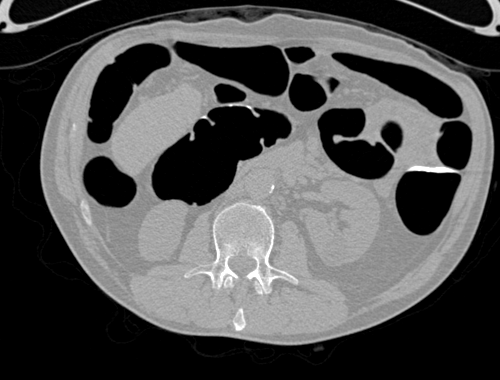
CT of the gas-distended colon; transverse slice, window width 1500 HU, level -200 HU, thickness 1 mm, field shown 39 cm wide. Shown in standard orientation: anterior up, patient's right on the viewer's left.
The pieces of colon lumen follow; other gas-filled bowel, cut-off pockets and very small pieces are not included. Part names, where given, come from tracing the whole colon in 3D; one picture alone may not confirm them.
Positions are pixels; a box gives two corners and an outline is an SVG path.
Patient prone (face down): fluid settles along the anterior wall.
Height: about 7 cm above the iliac crests. 5 separate pieces of colon lumen.
1. Colon, on the patient's right: x1=84 y1=157 x2=135 y2=206; 2.8 cm wide; no fluid.
2. Colon, on the patient's right: outline M142 44L165 48L169 55L168 64L154 69L138 84H131V93L111 123L108 138L101 142L93 141L88 135V124L93 121L89 110L101 72L113 64L116 57Z; 2.8 cm wide; gas-filled, no fluid.
3. Colon, near the midline: outline M223 107H244L256 118L260 114L255 108L281 114L290 125L289 133L277 137L269 146L260 137V152L239 159L227 188L203 204L159 197L152 176L161 155L189 133L188 140L193 141L194 126L199 120L213 126L216 123L208 113Z; 4.8 cm wide; gas, with bright residue at its wall.
4. Colon, across the midline: outline M177 42L220 49L275 47L280 50L287 65L285 88L276 95L261 93L242 82L212 73L181 57L174 47Z; 3.6 cm wide; gas-filled, no fluid.
5. Colon, on the patient's left: x1=396 y1=166 x2=460 y2=234; 4.3 cm wide; fluid fills about 10%, tagged (1250 HU), up to 6 mm deep, fluid at x1=409 y1=166 x2=453 y2=173.